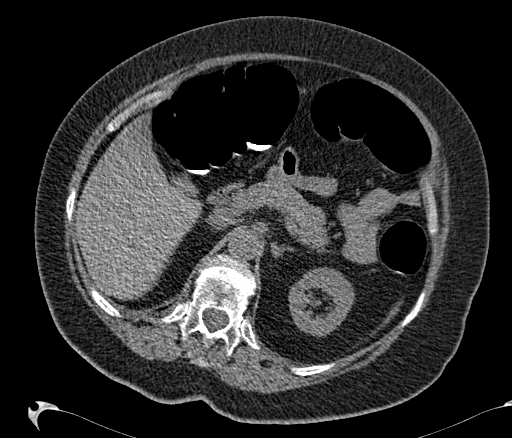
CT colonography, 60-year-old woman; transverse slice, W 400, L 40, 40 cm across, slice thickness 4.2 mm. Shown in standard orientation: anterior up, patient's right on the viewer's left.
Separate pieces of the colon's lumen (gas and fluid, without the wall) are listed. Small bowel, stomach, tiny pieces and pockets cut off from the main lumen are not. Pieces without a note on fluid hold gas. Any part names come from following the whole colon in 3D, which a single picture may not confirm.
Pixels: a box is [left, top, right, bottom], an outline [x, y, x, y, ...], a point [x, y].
Patient supine (lying on the back): fluid settles along the back wall.
The slice lies about 13 cm above the iliac crests. Colon lumen: 3 pieces.
Transverse colon running into the right colic (hepatic) flexure, across the midline, at outline [265, 66, 285, 71, 288, 75, 282, 71, 282, 75, 296, 89, 296, 106, 282, 132, 264, 149, 251, 148, 244, 139, 244, 149, 230, 149, 229, 157, 219, 164, 205, 156, 202, 168, 207, 172, 191, 172, 156, 135, 157, 109, 166, 103, 175, 120, 178, 112, 172, 99, 182, 97, 179, 90, 190, 81, 221, 74, 219, 92, 224, 96, 228, 94, 228, 70, 241, 69, 242, 80, 246, 82, 248, 69]: 5.2 cm wide, under 5% fluid, tagged (780 HU), up to 8 mm deep, fluid at [246, 140, 269, 149] and [189, 167, 207, 174]. Transverse colon, on the patient's left, at outline [347, 80, 385, 91, 413, 115, 428, 143, 422, 160, 407, 170, 396, 170, 365, 142, 365, 130, 360, 136, 351, 137, 337, 123, 337, 137, 332, 138, 319, 129, 313, 113, 318, 92, 330, 85, 339, 87]: 4.2 cm wide. Descending colon, on the patient's left, at [381, 222, 424, 271]: 3.4 cm wide.